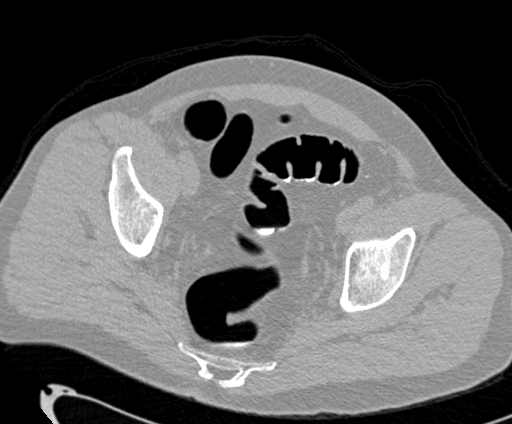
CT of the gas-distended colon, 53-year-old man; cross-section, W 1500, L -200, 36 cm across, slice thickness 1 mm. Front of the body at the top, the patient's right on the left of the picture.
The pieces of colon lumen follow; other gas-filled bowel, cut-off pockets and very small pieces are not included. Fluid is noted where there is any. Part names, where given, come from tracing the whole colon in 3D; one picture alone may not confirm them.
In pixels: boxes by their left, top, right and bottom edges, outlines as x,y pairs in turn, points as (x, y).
Patient supine (face up): fluid settles along the back wall.
Level: about 11 cm below the top of the iliac crests. The open lumen of the colon shows in 5 places.
Cecum, near the midline, at (l=185, t=101, r=225, b=140): 2.6 cm wide. Rectum near the sigmoid colon, near the midline, at outline (241,268,256,271,270,268,277,277,277,284,247,306,225,314,228,327,246,322,254,326,251,342,243,346,218,345,196,331,187,308,187,293,202,277): 3.0 cm wide, 5% of it is fluid, tagged bright, near 310 HU, up to 5 mm deep, fluid at (l=216, t=340, r=251, b=346). Sigmoid colon, near the midline, at (l=240, t=238, r=256, b=250): 0.5 cm wide. Sigmoid colon, near the midline, at outline (255,176,275,184,269,189,281,192,284,197,288,216,284,229,261,234,257,231,258,226,253,226,249,222,245,212,247,206,250,205,257,209,267,207,267,204,251,188): 1.8 cm wide, 10% of it is fluid, tagged bright, near 630 HU, up to 7 mm deep, fluid at (l=257, t=225, r=285, b=234). Sigmoid colon, on the patient's left, at outline (302,135,326,138,330,145,337,141,344,149,352,151,357,162,354,178,344,182,347,167,345,157,339,161,338,179,333,182,319,180,322,169,319,159,314,163,314,174,310,177,294,177,293,165,289,160,284,164,286,177,279,177,257,160,271,145,288,138,294,138,296,145,300,146): 1.8 cm wide, gas, with bright residue at its wall.